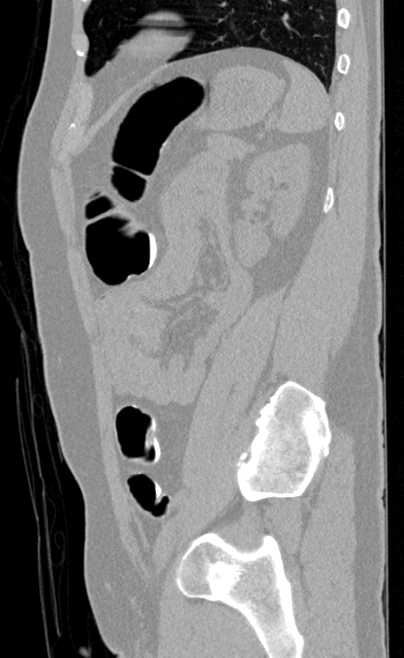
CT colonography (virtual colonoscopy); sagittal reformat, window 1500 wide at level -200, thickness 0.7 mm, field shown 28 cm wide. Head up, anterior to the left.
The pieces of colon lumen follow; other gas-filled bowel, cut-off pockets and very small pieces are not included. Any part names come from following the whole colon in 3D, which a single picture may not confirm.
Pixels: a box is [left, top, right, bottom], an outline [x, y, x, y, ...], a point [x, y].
The fluid lies against the back wall of the bowel, so the patient is supine (face up).
The plane lies 7 cm left of the midline. Colon lumen: 6 pieces.
Transverse colon at outline [99, 198, 105, 198, 108, 200, 110, 207, 105, 211, 94, 215, 91, 218, 88, 218, 86, 215, 87, 206, 90, 202]: 1.0 cm wide, no fluid. Transverse colon at [86, 217, 156, 283]: 3.2 cm wide, fluid fills about 5%, contrast-tagged, about 1090 HU, up to 6 mm deep, fluid at [148, 234, 156, 263]. Transverse colon at [112, 167, 144, 200]: 1.7 cm wide, gas only. Splenic flexure running into the transverse colon at outline [178, 77, 197, 82, 203, 91, 201, 101, 168, 133, 158, 148, 152, 170, 145, 174, 115, 161, 113, 151, 117, 135, 133, 105, 148, 91]: 3.1 cm wide, gas only. Sigmoid colon near the descending colon at [116, 407, 149, 456]: 2.0 cm wide, gas, with bright residue at its wall. Sigmoid colon at outline [141, 474, 145, 475, 153, 483, 154, 505, 160, 503, 163, 497, 167, 497, 167, 502, 162, 514, 154, 515, 151, 510, 142, 507, 142, 505, 131, 492, 128, 480, 135, 475]: 1.5 cm wide, gas-filled; some tagged residue lies along the wall.